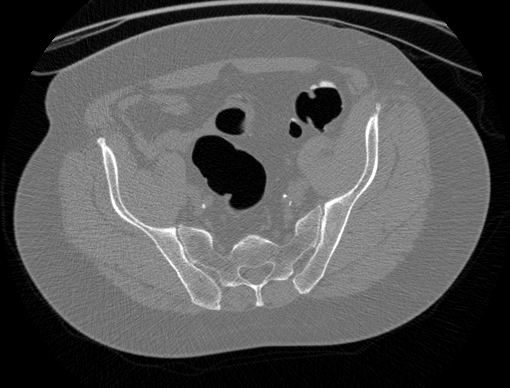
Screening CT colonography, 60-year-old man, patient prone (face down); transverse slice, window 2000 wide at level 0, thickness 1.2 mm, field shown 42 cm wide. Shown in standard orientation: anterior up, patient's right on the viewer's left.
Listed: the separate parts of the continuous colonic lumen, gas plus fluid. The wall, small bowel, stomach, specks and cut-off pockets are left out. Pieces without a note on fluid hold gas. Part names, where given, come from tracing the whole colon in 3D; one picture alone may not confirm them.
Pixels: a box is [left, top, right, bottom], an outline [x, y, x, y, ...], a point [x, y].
The slice lies about 8 cm below the iliac crests. Colon lumen: 4 pieces.
| Part | Side | Place | Width | Content |
| --- | --- | --- | --- | --- |
| sigmoid colon near the rectum | near the midline | outline [206, 136, 222, 138, 235, 150, 245, 152, 261, 165, 265, 179, 257, 201, 237, 208, 230, 202, 233, 195, 230, 192, 220, 194, 212, 189, 208, 178, 192, 157, 197, 141] | 3.6 cm | gas |
| sigmoid colon | near the midline | [216, 109, 244, 133] | 1.8 cm | gas |
| sigmoid colon | on the patient's left | [290, 122, 300, 136] | 0.9 cm | gas |
| sigmoid colon | on the patient's left | outline [321, 82, 332, 83, 340, 99, 340, 111, 326, 122, 321, 129, 314, 124, 308, 115, 305, 116, 305, 121, 303, 121, 298, 115, 296, 107, 296, 101, 303, 92, 310, 99, 314, 99, 316, 94, 313, 86] | 2.2 cm | about 10% fluid, tagged bright, near 580 HU, up to 7 mm deep, fluid at [313, 82, 334, 90] |
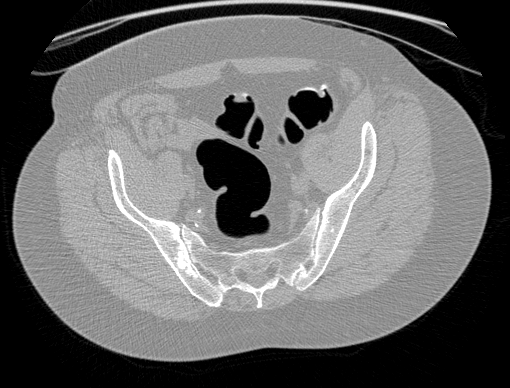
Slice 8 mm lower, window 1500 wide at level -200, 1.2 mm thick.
Colon lumen: 5 pieces.
| Part | Side | Place | Width | Content |
| --- | --- | --- | --- | --- |
| sigmoid colon near the rectum | near the midline | [197, 139, 269, 236] | 3.5 cm | gas |
| sigmoid colon | near the midline | outline [230, 96, 233, 96, 231, 100, 234, 103, 253, 103, 253, 111, 243, 128, 242, 136, 240, 138, 230, 134, 229, 130, 224, 130, 216, 124, 219, 116, 225, 113, 226, 106, 224, 103] | 2.0 cm | gas |
| sigmoid colon | near the midline | outline [256, 119, 260, 120, 262, 124, 260, 138, 255, 142, 255, 144, 258, 146, 257, 148, 252, 147, 249, 143, 249, 136] | 0.9 cm | gas |
| sigmoid colon | on the patient's left | [285, 118, 302, 142] | 1.2 cm | gas |
| sigmoid colon | on the patient's left | [289, 85, 331, 128] | 2.8 cm | about 10% fluid, tagged (290 HU), fluid at [307, 85, 326, 97] |
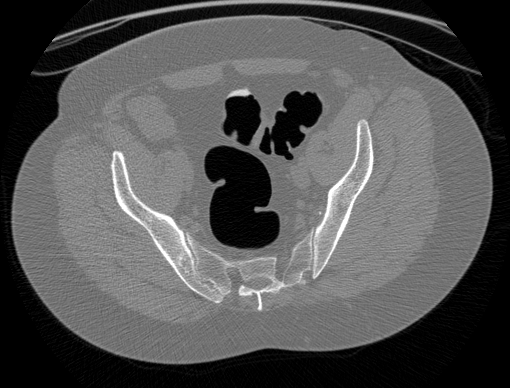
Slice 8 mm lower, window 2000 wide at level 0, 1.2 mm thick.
3 separate pieces of colon lumen.
| Part | Side | Place | Width | Content |
| --- | --- | --- | --- | --- |
| sigmoid colon near the rectum | near the midline | [205, 146, 278, 247] | 3.7 cm | gas |
| sigmoid colon | near the midline | [224, 89, 260, 144] | 2.6 cm | 10% of it is fluid, tagged (600 HU), up to 8 mm deep, fluid at [228, 89, 250, 98] |
| sigmoid colon | on the patient's left | outline [291, 92, 298, 92, 301, 96, 307, 92, 314, 93, 321, 105, 321, 110, 313, 124, 298, 126, 299, 131, 304, 135, 297, 145, 292, 146, 288, 140, 285, 141, 287, 151, 292, 156, 288, 159, 283, 154, 275, 152, 275, 143, 271, 138, 269, 140, 270, 153, 261, 150, 260, 144, 266, 128, 269, 135, 272, 133, 277, 112, 287, 111, 284, 100] | 2.4 cm | gas |